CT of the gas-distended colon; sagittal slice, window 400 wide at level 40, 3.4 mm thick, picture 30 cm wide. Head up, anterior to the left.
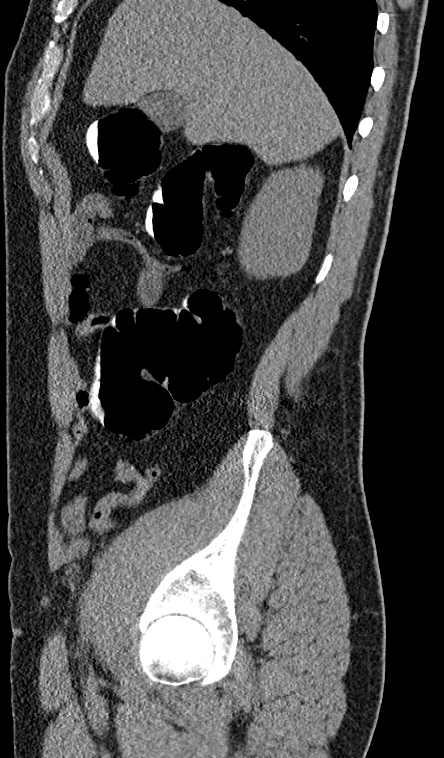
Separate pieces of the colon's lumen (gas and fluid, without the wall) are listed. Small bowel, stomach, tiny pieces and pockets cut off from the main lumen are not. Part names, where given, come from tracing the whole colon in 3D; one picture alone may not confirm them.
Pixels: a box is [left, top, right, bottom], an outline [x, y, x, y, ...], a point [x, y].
Position: prone, as the fluid layers on the anterior side.
The plane lies 8 cm right of the midline. 4 separate pieces of colon lumen.
Transverse colon at [87, 109, 158, 182]: 3.4 cm wide, 10% of it is fluid, tagged (530 HU), up to 9 mm deep, fluid at [87, 121, 100, 161]. Cecum near the ascending colon at outline [200, 292, 216, 296, 237, 327, 234, 355, 225, 355, 230, 367, 216, 381, 205, 374, 206, 388, 179, 400, 168, 374, 160, 380, 141, 364, 139, 379, 166, 391, 172, 403, 168, 417, 158, 427, 145, 418, 148, 431, 139, 437, 109, 429, 90, 406, 105, 332, 122, 333, 117, 317, 127, 309, 134, 326, 139, 311, 147, 309, 171, 312, 177, 326, 183, 311, 203, 326, 201, 315, 184, 305]: 3.8 cm wide, fluid fills about 5%, tagged bright, near 230 HU, up to 11 mm deep, fluid at [184, 299, 190, 310] and [90, 345, 105, 421]. Transverse colon running into the right colic (hepatic) flexure at [147, 151, 203, 254]: 2.9 cm wide, about 10% fluid, contrast-tagged, about 610 HU, up to 5 mm deep, fluid at [154, 187, 165, 202] and [147, 207, 154, 235]. Right colic (hepatic) flexure at outline [223, 145, 239, 146, 248, 151, 252, 159, 242, 177, 240, 193, 235, 204, 227, 208, 219, 207, 218, 200, 223, 199, 225, 194, 217, 192, 217, 181, 212, 165, 206, 166, 203, 151, 205, 146, 214, 146, 218, 149]: 2.4 cm wide, no fluid.